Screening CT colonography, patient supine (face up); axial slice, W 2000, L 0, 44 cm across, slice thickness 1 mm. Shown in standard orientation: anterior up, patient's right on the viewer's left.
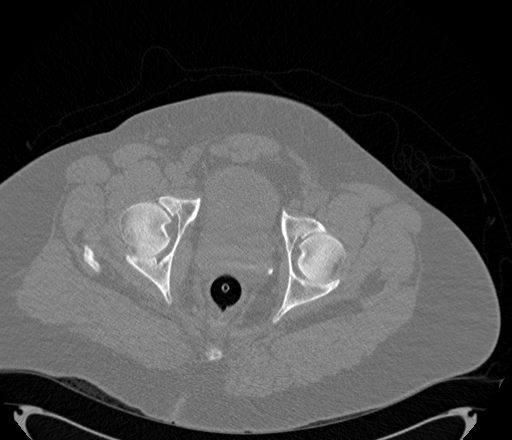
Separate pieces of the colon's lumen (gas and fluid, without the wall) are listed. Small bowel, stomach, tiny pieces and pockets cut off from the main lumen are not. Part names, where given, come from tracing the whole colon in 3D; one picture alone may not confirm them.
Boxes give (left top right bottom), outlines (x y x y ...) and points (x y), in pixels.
Level: about 14 cm below the iliac crests. Colon lumen: 2 pieces.
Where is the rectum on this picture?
Outline (221 277 231 277 238 283 240 288 238 298 232 304 227 304 223 309 214 300 211 294 212 284 215 280), 2.4 cm wide, no fluid; (212 311 218 326), 0.6 cm wide, filled with fluid, not tagged, about 90 HU.